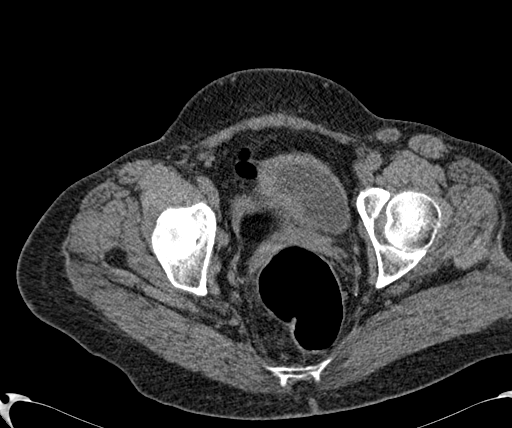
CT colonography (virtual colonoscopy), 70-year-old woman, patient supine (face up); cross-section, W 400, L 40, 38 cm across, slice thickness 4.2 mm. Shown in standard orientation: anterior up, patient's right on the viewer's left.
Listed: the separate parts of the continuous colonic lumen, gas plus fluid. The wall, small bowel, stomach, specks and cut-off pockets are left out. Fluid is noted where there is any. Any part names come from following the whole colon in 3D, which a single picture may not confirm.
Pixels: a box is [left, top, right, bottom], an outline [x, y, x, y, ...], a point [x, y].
Level: about 13 cm below the top of the iliac crests. The open lumen of the colon shows in one place.
1. Rectum: [261, 250, 340, 347]; 4.7 cm wide.